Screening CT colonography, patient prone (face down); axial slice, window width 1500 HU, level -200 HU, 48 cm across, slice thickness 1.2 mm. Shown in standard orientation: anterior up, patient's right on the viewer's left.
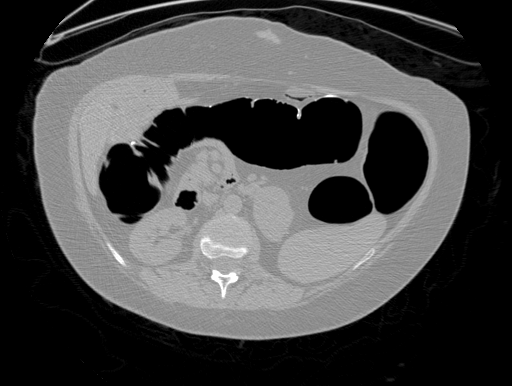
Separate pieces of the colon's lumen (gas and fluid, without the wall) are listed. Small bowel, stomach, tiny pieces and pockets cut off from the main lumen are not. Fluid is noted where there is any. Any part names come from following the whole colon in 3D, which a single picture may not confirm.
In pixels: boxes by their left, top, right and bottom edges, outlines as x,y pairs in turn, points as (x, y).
Height: about 10 cm above the iliac crests. The open lumen of the colon shows in 3 places.
1. Colonic loop, across the midline: outline (240,98,250,99,251,108,264,99,285,103,296,109,298,120,304,107,322,98,350,102,361,118,356,149,344,161,273,168,240,158,219,138,193,138,169,155,165,179,148,168,146,179,158,199,137,220,126,222,125,214,109,208,99,181,112,147,128,145,142,157,136,146,147,148,143,141,160,146,144,134,164,111,178,108,185,115,187,108); 5.8 cm wide; gas-filled; some tagged residue lies along the wall.
2. Colonic loop, on the patient's left: (l=309, t=177, r=371, b=222); 4.2 cm wide.
3. Colonic loop, on the patient's left: (l=364, t=112, r=427, b=213); 5.6 cm wide.